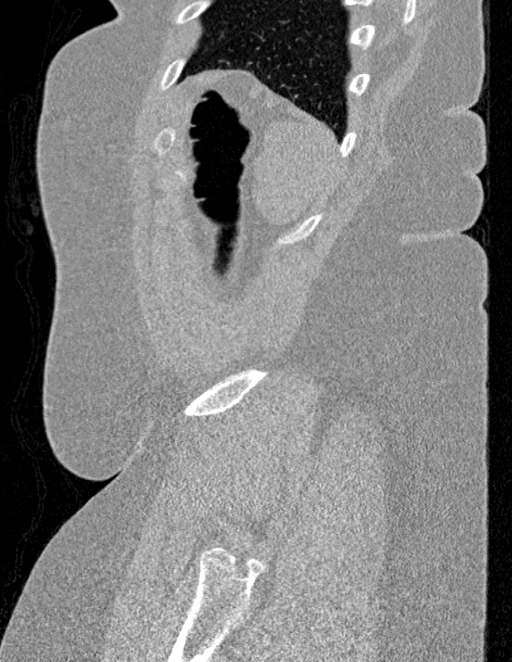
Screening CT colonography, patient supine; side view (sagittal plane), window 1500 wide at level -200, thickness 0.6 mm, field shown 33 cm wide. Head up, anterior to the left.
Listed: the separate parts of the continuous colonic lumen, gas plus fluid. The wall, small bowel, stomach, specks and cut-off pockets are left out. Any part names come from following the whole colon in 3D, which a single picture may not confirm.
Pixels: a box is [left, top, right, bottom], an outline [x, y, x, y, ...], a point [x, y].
The plane lies 10 cm left of the midline. One piece of colon lumen.
1. Colon: outline [211, 90, 233, 109, 237, 122, 248, 134, 239, 157, 242, 169, 236, 183, 234, 231, 226, 246, 230, 249, 223, 251, 227, 259, 221, 263, 222, 230, 233, 225, 207, 215, 201, 206, 207, 198, 195, 195, 194, 183, 201, 163, 196, 159, 194, 146, 200, 139, 190, 135, 190, 129, 197, 126, 192, 123, 195, 108, 209, 98, 203, 95]; 2.9 cm wide; gas-filled, no fluid.